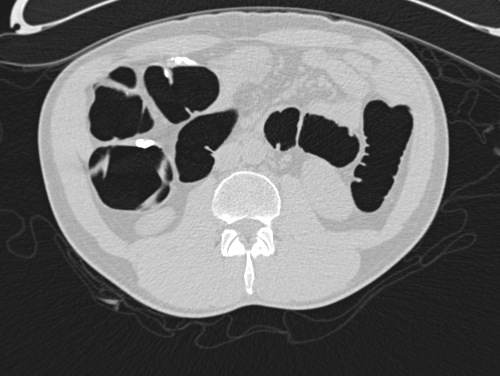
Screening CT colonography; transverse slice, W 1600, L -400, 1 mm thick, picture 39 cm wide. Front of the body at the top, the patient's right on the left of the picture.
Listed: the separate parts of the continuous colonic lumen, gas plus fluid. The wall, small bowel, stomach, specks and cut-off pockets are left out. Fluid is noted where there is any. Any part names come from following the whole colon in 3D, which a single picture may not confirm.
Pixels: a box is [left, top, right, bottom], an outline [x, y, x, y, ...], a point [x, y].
The fluid lies against the anterior wall of the bowel, so the patient is prone (lying on the front).
Height: about 5 cm above the iliac crests. The open lumen of the colon shows in 6 places.
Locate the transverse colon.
On the patient's right, [89, 86, 152, 140], 3.4 cm wide; on the patient's right, [110, 67, 135, 86], 1.2 cm wide; on the patient's right, outline [176, 57, 192, 60, 212, 72, 217, 80, 218, 92, 214, 100, 201, 110, 191, 111, 184, 106, 189, 116, 172, 122, 149, 93, 144, 76, 149, 67, 158, 66, 168, 84, 172, 85, 174, 79, 171, 64], 3.3 cm wide, fluid fills about 5%, tagged bright, near 520 HU, up to 9 mm deep, fluid at [171, 57, 200, 68].
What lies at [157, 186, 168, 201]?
Ascending colon, 0.5 cm wide.
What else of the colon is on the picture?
Ascending colon, on the patient's right, [89, 140, 162, 209], 3.9 cm wide, a little fluid, tagged (1840 HU), up to 7 mm deep, fluid at [133, 140, 151, 148].
Descending colon, on the patient's left, outline [372, 101, 381, 101, 390, 108, 407, 107, 412, 125, 396, 172, 391, 176, 390, 187, 379, 206, 366, 211, 356, 204, 351, 184, 363, 180, 354, 173, 358, 165, 366, 165, 362, 159, 369, 155, 365, 150, 370, 145, 364, 131, 364, 111], 3.4 cm wide.
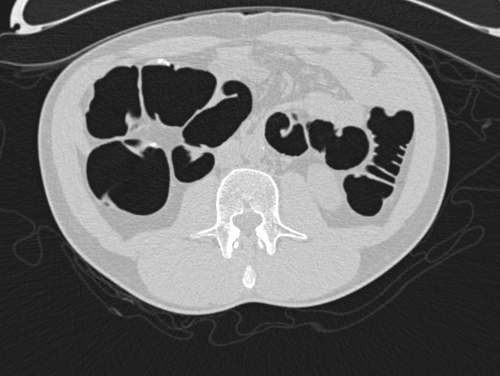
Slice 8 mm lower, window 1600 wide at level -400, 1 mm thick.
The open lumen of the colon shows in 6 places.
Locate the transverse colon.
On the patient's right, [86, 66, 140, 137], 3.2 cm wide; on the patient's right, [142, 59, 215, 125], 3.9 cm wide, under 5% fluid, contrast-tagged, about 220 HU, up to 6 mm deep, fluid at [149, 59, 171, 66].
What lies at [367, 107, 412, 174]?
Descending colon, 2.4 cm wide.
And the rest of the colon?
Ascending colon, on the patient's right, [87, 141, 168, 214], 4.3 cm wide.
Descending colon, on the patient's left, [344, 175, 392, 215], 2.7 cm wide.
Descending colon, on the patient's left, [367, 166, 394, 182], 0.5 cm wide.
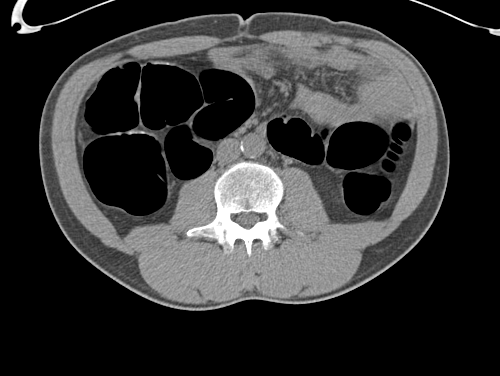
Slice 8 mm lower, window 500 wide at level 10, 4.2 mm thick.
The open lumen of the colon shows in 6 places.
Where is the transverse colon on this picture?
On the patient's right, [86, 63, 138, 130], 3.4 cm wide; on the patient's right, [141, 64, 202, 128], 3.9 cm wide.
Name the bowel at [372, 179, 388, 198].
Descending colon, 0.7 cm wide.
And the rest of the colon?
Ascending colon, on the patient's right, [84, 135, 165, 214], 3.9 cm wide.
Descending colon, on the patient's left, [345, 182, 377, 210], 1.9 cm wide.
Descending colon, on the patient's left, [395, 125, 408, 138], 0.8 cm wide.